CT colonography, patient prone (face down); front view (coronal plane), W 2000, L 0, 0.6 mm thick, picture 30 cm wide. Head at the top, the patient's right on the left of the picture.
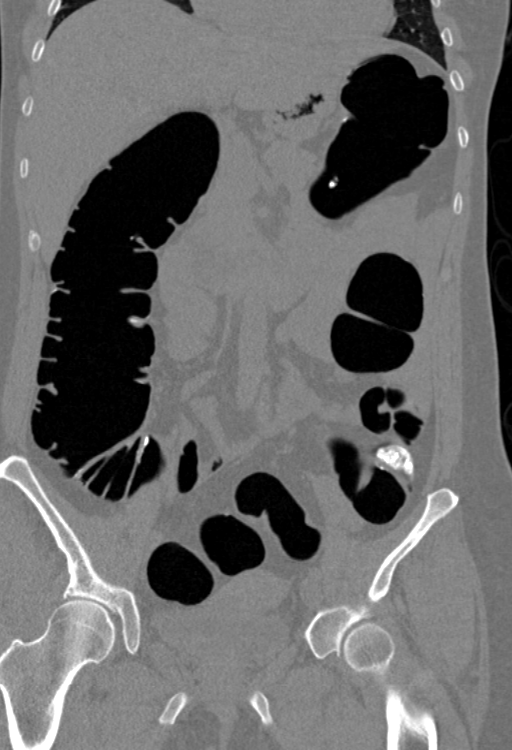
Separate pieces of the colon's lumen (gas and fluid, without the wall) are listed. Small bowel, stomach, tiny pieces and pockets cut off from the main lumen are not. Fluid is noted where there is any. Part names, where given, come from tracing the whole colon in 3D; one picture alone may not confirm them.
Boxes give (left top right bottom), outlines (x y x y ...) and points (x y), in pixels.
Colon lumen: 10 pieces.
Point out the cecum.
On the patient's right, outline (138 439 133 463 120 498 106 498 110 489 111 479 106 482 99 495 92 491 89 485 108 460 124 447 127 454), 1.5 cm wide; on the patient's right, outline (150 439 155 441 159 449 158 451 160 462 158 464 157 472 150 479 142 481 138 487 134 489 131 494 129 494 137 467 141 462 145 448 150 442), 1.1 cm wide, gas, with bright residue at its wall.
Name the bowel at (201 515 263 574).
Sigmoid colon, 2.8 cm wide.
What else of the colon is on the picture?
Ascending colon near the cecum, on the patient's right, outline (183 112 202 113 213 123 214 170 183 222 166 217 173 230 162 244 151 248 141 235 129 236 142 246 134 246 134 253 154 255 156 275 147 289 118 290 149 298 147 315 126 318 134 328 148 325 153 336 149 364 137 367 145 375 132 378 149 387 144 416 134 431 69 474 65 456 50 454 58 443 41 447 32 429 33 411 41 412 41 389 58 394 53 382 38 383 40 362 58 360 42 356 45 337 63 339 48 332 49 321 62 320 50 316 51 296 71 293 58 286 63 279 52 279 52 264 66 249 67 232 76 231 69 221 93 179 111 170 112 158), 4.9 cm wide, gas, with bright residue at its wall.
Sigmoid colon, on the patient's right, (148 542 212 603), 3.0 cm wide.
Sigmoid colon, near the midline, outline (256 473 275 478 303 512 304 524 317 531 319 540 316 550 307 558 295 558 285 550 281 538 272 528 266 509 258 515 239 509 237 489 245 478), 2.1 cm wide.
Splenic flexure running into the transverse colon, on the patient's left, outline (384 55 408 61 419 79 441 79 447 97 445 134 433 147 423 142 417 146 428 150 428 155 406 177 389 183 349 211 329 218 312 204 310 194 326 170 330 146 341 127 355 118 342 103 343 89 358 68), 4.8 cm wide.
Descending colon, on the patient's left, (331 253 422 371), 3.8 cm wide.
Sigmoid colon near the descending colon, on the patient's left, outline (336 443 349 444 355 449 358 469 355 493 370 483 374 469 386 471 400 486 404 495 403 502 388 521 372 522 363 517 341 487 333 450), 2.3 cm wide.
Sigmoid-descending junction, on the patient's left, (376 445 413 473), 1.2 cm wide, filled with fluid, contrast-tagged, about 910 HU.